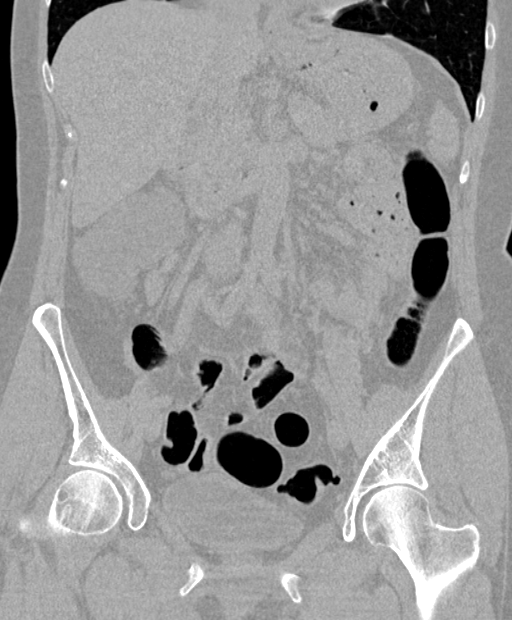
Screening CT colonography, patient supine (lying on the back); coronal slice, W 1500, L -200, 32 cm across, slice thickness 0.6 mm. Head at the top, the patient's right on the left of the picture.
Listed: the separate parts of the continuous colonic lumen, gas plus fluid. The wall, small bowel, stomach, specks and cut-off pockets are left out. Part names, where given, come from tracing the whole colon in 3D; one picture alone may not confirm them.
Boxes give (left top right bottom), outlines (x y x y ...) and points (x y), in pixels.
7 separate pieces of colon lumen.
1. Ascending colon, on the patient's right: outline (157 186 176 188 175 195 195 199 195 203 185 205 185 235 163 234 179 238 180 244 151 260 149 265 146 260 128 260 128 264 141 265 138 283 131 290 87 289 71 258 76 238 86 236 89 229 102 222 104 215 121 204 156 199); 3.6 cm wide; filled with fluid, untagged (20 HU).
2. Sigmoid colon near the rectum, near the midline: (218 433 281 486); 2.8 cm wide; gas-filled, no fluid.
3. Sigmoid colon, near the midline: (275 414 307 445); 1.9 cm wide; filled with gas.
4. Sigmoid colon, on the patient's left: outline (319 465 326 466 330 470 331 477 337 477 339 479 338 482 334 483 328 481 324 483 323 480 315 474 313 477 315 485 314 495 312 499 308 501 299 500 286 490 278 491 278 487 280 485 285 485 299 470 312 469); 1.6 cm wide; gas-filled, no fluid.
5. Sigmoid-descending junction, on the patient's left: (388 318 418 363); 1.5 cm wide; gas-filled, no fluid.
6. Descending colon, on the patient's left: (403 158 449 232); 2.5 cm wide; gas only.
7. Descending colon near the sigmoid colon, on the patient's left: (412 238 447 297); 2.2 cm wide; gas-filled, no fluid.